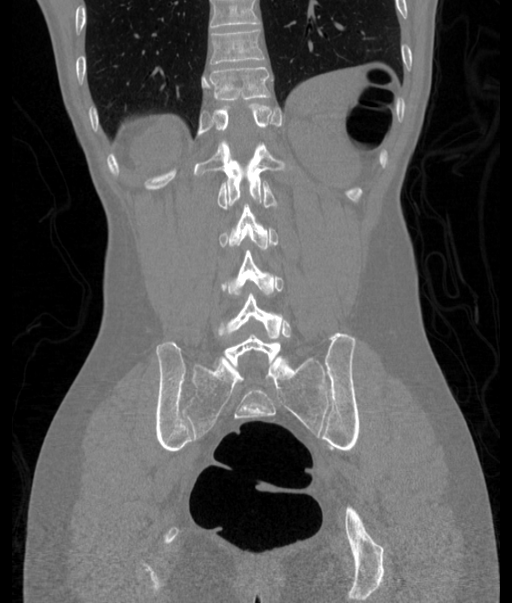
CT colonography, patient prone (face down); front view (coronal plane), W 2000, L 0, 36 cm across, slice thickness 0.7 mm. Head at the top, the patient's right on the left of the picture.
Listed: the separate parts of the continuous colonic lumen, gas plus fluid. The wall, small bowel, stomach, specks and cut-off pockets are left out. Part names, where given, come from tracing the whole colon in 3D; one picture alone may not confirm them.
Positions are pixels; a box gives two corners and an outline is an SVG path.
The open lumen of the colon shows in 4 places.
1. Colonic loop, across the midline: x1=190 y1=422 x2=321 y2=551; 4.0 cm wide; no fluid.
2. Colonic loop, on the patient's left: x1=347 y1=107 x2=391 y2=145; 2.4 cm wide; gas-filled, no fluid.
3. Colonic loop, on the patient's left: x1=359 y1=88 x2=392 y2=106; 1.0 cm wide; gas only.
4. Colonic loop, on the patient's left: x1=368 y1=71 x2=389 y2=83; 0.8 cm wide; filled with gas.